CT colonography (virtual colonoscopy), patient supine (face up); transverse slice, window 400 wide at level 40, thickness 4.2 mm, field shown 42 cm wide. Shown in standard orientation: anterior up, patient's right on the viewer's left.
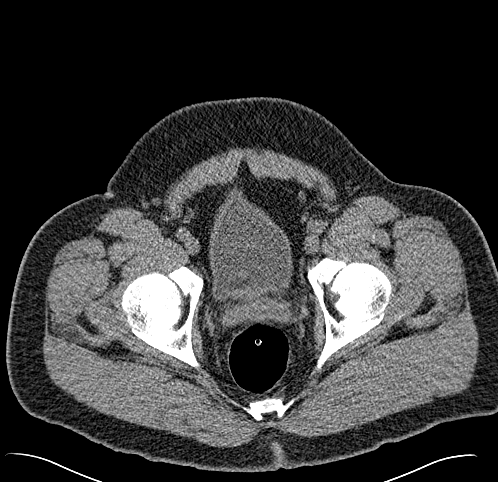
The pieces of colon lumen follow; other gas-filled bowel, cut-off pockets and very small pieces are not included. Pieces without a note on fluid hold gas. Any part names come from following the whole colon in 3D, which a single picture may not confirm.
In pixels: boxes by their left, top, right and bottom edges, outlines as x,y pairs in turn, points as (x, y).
Height: about 14 cm below the iliac crests. Colon lumen: one piece.
| Part | Side | Place | Width |
| --- | --- | --- | --- |
| rectum | near the midline | (l=230, t=327, r=287, b=391) | 4.6 cm |